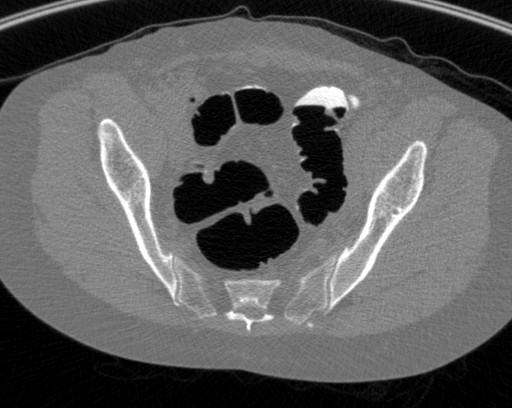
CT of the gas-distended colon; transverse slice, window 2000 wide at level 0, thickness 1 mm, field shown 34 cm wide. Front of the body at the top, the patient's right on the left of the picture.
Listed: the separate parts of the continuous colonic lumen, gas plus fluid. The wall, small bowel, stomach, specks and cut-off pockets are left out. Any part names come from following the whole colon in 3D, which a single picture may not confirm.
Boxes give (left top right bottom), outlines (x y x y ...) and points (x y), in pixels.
Patient prone: fluid settles along the front wall.
The slice lies about 9 cm below the iliac crests. Colon lumen: 6 pieces.
Sigmoid colon, on the patient's right, at outline (240 161 254 166 263 174 267 184 265 189 199 220 185 222 178 217 174 193 175 188 184 183 184 176 199 173 201 180 211 185 215 180 215 172 219 172 224 164): 2.6 cm wide, gas only. Sigmoid colon, on the patient's right, at (192 95 234 144): 2.1 cm wide, gas-filled, no fluid. Sigmoid colon, near the midline, at (197 205 297 269): 3.2 cm wide, gas only. Sigmoid colon, near the midline, at (235 85 282 123): 2.2 cm wide, about 10% fluid, tagged (360 HU), up to 5 mm deep, fluid at (239 85 265 91). Sigmoid colon, on the patient's left, at outline (320 86 325 86 322 113 334 121 322 130 333 131 339 139 341 174 346 184 341 187 344 195 337 209 327 210 320 222 312 223 305 219 299 199 306 192 317 195 319 191 314 184 323 186 328 180 313 177 313 172 302 166 308 156 301 154 303 147 294 137 294 128 301 124 294 111 299 99): 2.3 cm wide, about 10% fluid, tagged (900 HU), up to 15 mm deep, fluid at (296 86 325 108). Sigmoid colon, on the patient's left, at (333 87 346 116): 0.9 cm wide, fluid fills about 85%, tagged (970 HU), up to 15 mm deep, fluid at (333 87 346 109).